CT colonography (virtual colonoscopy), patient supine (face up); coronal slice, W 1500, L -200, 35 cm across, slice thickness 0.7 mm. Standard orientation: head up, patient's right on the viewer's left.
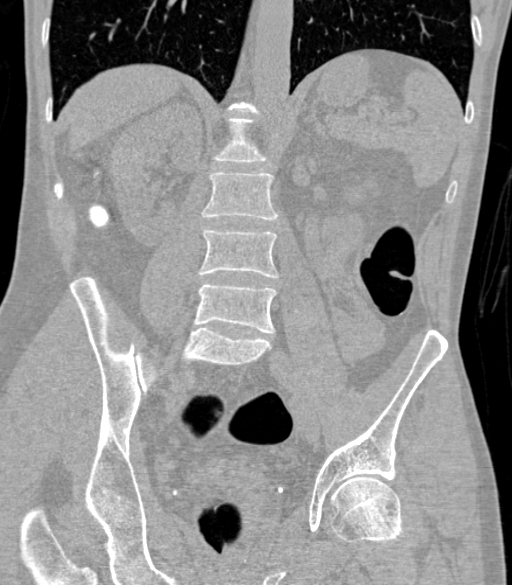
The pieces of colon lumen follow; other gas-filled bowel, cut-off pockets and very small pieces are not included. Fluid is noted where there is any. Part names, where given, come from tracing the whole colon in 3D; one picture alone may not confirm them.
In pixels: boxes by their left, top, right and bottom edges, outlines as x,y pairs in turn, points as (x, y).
5 separate pieces of colon lumen.
1. Ascending colon near the right colic (hepatic) flexure, on the patient's right: (l=89, t=204, r=108, b=227); 1.3 cm wide; fluid-filled, almost no gas, tagged bright, near 1340 HU.
2. Sigmoid colon, on the patient's right: outline (198,397,215,398,221,406,215,407,211,410,213,417,216,419,215,421,211,419,208,429,202,433,194,430,192,424,184,419,184,413,190,407,190,403); 1.7 cm wide.
3. Rectum: outline (225,504,236,511,239,528,235,537,228,538,227,541,222,539,219,552,206,540,201,531,199,520,205,513,207,514,209,510,212,510,215,514,218,508); 1.9 cm wide.
4. Upper rectum or lowest sigmoid colon, near the midline: (l=230, t=392, r=291, b=443); 3.1 cm wide.
5. Descending colon near the sigmoid colon, on the patient's left: (l=361, t=228, r=414, b=314); 2.5 cm wide.